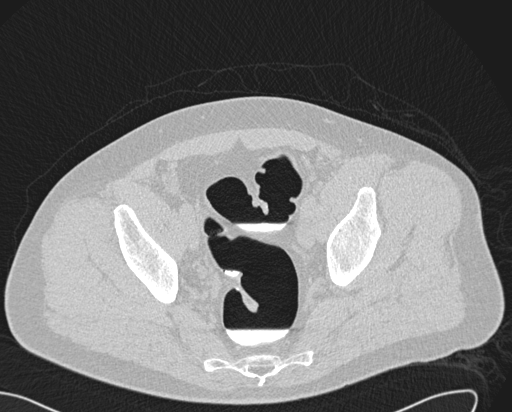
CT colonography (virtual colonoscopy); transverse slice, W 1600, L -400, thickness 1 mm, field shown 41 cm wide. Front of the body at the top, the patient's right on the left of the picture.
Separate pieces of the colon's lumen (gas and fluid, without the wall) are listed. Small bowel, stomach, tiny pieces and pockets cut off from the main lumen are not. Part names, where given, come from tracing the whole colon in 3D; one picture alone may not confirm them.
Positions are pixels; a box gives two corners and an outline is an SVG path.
Position: supine (face up), as the fluid layers on the back side.
Height: about 11 cm below the iliac crests. Colon lumen: 2 pieces.
1. Colonic loop, near the midline: outline M209 218L221 228L215 236L229 241L248 238L280 248L290 259L297 282V305L283 336L242 345L228 335L224 323L226 295L234 289L251 313L258 311L259 303L243 287V272L226 274L214 257L208 241L211 236L205 231Z; 4.2 cm wide; 15% of it is fluid, tagged (910 HU), up to 15 mm deep, fluid at x1=224 y1=268 x2=239 y2=276 and x1=226 y1=327 x2=288 y2=345.
2. Colonic loop, near the midline: outline M282 157L289 161L301 181L298 194L288 198L294 210L287 215L283 227L248 231L214 208L207 190L218 181L231 177L241 181L251 197V205L259 207L266 216L269 205L259 196L261 186L256 181V174L266 172L263 165L267 161Z; 2.9 cm wide; 10% of it is fluid, tagged bright, near 680 HU, up to 9 mm deep, fluid at x1=236 y1=221 x2=285 y2=231.